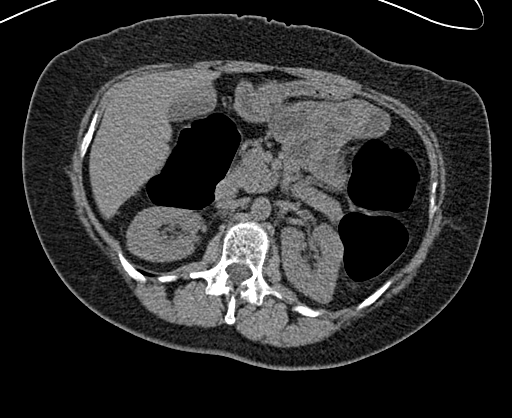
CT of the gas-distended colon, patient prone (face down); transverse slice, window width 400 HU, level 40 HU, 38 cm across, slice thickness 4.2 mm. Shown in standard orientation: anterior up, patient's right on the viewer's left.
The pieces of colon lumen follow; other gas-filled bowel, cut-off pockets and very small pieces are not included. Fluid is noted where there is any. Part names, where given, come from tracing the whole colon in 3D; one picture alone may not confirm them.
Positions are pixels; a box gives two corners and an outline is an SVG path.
Height: about 10 cm above the top of the iliac crests. The open lumen of the colon shows in 3 places.
Right colic (hepatic) flexure running into the ascending colon, on the patient's right, at outline M214 116L229 120L239 140L223 176L213 187V198L194 208L152 200L148 186L163 173L182 132Z: 4.0 cm wide. Descending colon, on the patient's left, at x1=340 y1=214 x2=406 y2=279: 3.6 cm wide. Transverse colon, on the patient's left, at x1=349 y1=143 x2=416 y2=210: 3.2 cm wide.